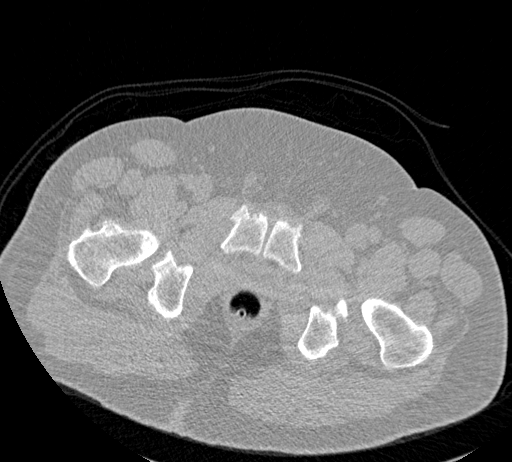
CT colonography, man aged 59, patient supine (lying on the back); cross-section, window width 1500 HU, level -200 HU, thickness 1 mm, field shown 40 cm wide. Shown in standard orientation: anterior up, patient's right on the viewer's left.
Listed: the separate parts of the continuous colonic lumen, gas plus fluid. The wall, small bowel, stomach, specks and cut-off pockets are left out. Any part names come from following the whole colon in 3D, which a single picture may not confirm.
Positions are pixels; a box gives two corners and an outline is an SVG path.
The slice lies about 17 cm below the top of the iliac crests. One piece of colon lumen.
1. Rectum, near the midline: outline M239 294H247L250 296L252 295L256 299L259 305L256 313H251L250 311L247 313L246 308L242 304L239 305L238 308L237 306H233L231 304L233 299L236 296L237 297Z; 1.1 cm wide; gas only.